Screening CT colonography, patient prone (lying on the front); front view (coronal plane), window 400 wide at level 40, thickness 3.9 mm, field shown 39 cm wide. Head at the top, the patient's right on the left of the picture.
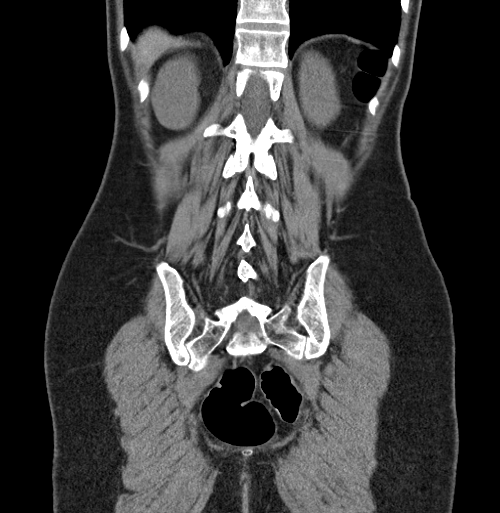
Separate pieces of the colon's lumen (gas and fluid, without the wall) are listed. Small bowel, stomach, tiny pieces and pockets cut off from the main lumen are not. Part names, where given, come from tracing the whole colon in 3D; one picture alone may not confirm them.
Positions are pixels; a box gives two corners and an outline is an SVG path.
Colon lumen: 4 pieces.
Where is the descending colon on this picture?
On the patient's left, x1=355 y1=75 x2=376 y2=97, 1.5 cm wide, filled with gas.
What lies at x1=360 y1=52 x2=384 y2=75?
Splenic flexure, 1.6 cm wide, no fluid.
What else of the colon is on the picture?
Rectum near the sigmoid colon, near the midline, outline M240 370L250 374L253 384L249 395L240 399L238 406L245 409L253 403L260 405L272 425L269 436L257 443L226 440L214 433L204 418L203 407L211 392L223 387L221 381L227 373Z, 2.9 cm wide, gas-filled, no fluid.
Sigmoid colon, on the patient's left, outline M276 368L280 369L281 372L287 376L290 385L299 395L295 416L292 421L282 416L280 410L275 406L272 399L267 396L262 386L264 381L262 375Z, 2.0 cm wide, no fluid.